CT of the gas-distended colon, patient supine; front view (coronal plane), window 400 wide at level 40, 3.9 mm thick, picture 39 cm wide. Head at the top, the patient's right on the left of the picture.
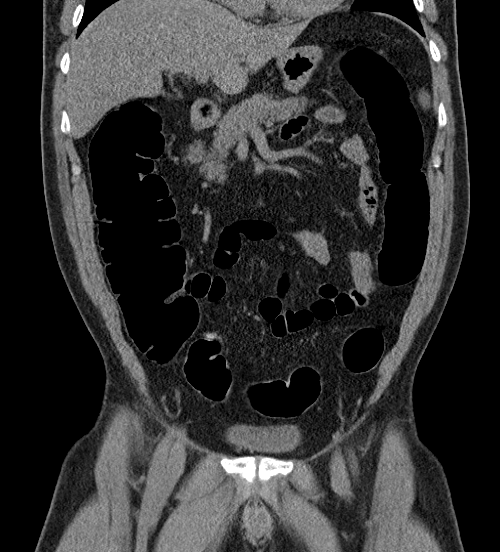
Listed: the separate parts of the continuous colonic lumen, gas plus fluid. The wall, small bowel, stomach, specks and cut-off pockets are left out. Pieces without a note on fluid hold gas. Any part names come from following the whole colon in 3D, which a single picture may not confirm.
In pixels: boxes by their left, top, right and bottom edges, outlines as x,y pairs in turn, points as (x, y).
5 separate pieces of colon lumen.
| Part | Side | Place | Width |
| --- | --- | --- | --- |
| stretch from the right colic (hepatic) flexure to the cecum | on the patient's right | outline (127,104,142,105,158,120,162,149,155,157,135,151,136,158,152,163,150,171,136,175,139,182,154,175,164,183,167,195,154,202,169,199,173,214,155,221,176,222,178,239,159,247,178,247,184,255,181,284,161,302,167,306,188,297,197,309,192,330,163,359,148,354,154,343,143,350,130,334,122,292,114,291,107,270,113,261,106,261,100,243,100,225,115,220,98,215,91,145,107,117,125,114) | 4.7 cm |
| sigmoid colon | on the patient's right | (l=185, t=340, r=228, b=397) | 2.4 cm |
| sigmoid colon | on the patient's left | outline (300,370,310,370,319,389,314,399,298,413,270,415,262,412,254,404,252,397,257,388,279,381,283,382,284,387,289,390,293,375) | 2.5 cm |
| descending colon running into the splenic flexure | on the patient's left | outline (357,50,380,58,399,76,421,134,417,172,423,175,427,194,425,245,419,269,400,283,387,282,380,269,389,188,397,182,386,181,383,176,381,150,366,97,345,71,346,57) | 3.4 cm |
| sigmoid colon | on the patient's left | (l=344, t=330, r=382, b=371) | 2.7 cm |